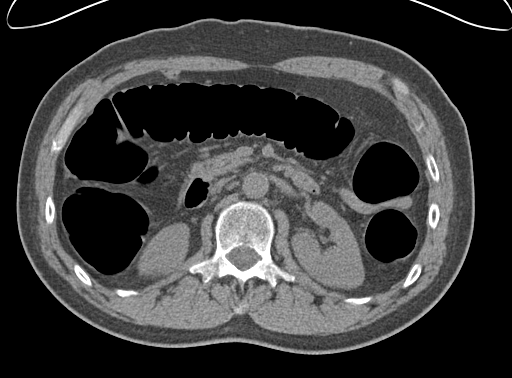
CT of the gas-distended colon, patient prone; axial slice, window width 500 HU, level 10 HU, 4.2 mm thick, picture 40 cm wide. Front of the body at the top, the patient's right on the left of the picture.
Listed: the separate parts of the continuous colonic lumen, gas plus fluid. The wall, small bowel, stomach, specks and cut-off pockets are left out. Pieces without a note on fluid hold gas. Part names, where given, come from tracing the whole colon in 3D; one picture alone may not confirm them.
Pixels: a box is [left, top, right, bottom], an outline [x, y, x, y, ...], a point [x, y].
Height: about 11 cm above the iliac crests. 5 separate pieces of colon lumen.
1. Ascending colon near the right colic (hepatic) flexure, on the patient's right: [63, 189, 146, 270]; 5.2 cm wide.
2. Transverse colon, on the patient's right: outline [103, 100, 109, 102, 118, 122, 112, 123, 115, 132, 113, 146, 130, 145, 146, 158, 142, 169, 129, 180, 83, 178, 66, 163, 66, 154, 75, 135, 87, 124]; 3.6 cm wide.
3. Transverse colon, across the midline: outline [184, 84, 239, 89, 253, 86, 289, 93, 295, 102, 300, 97, 315, 100, 337, 115, 332, 124, 334, 132, 343, 119, 350, 124, 352, 135, 337, 151, 318, 157, 298, 150, 295, 145, 288, 147, 284, 139, 268, 136, 265, 130, 257, 134, 238, 128, 235, 134, 228, 132, 223, 137, 214, 136, 212, 130, 195, 141, 187, 129, 180, 138, 161, 139, 144, 127, 141, 133, 133, 133, 113, 99, 119, 93, 141, 87, 151, 91, 154, 86]; 3.9 cm wide.
4. Transverse colon, on the patient's left: [354, 145, 417, 201]; 4.0 cm wide.
5. Descending colon, on the patient's left: [366, 211, 415, 259]; 3.5 cm wide.